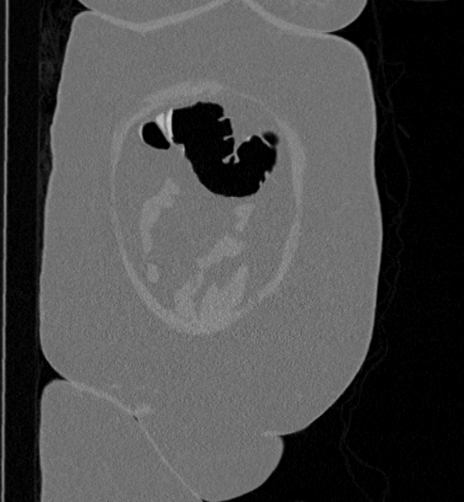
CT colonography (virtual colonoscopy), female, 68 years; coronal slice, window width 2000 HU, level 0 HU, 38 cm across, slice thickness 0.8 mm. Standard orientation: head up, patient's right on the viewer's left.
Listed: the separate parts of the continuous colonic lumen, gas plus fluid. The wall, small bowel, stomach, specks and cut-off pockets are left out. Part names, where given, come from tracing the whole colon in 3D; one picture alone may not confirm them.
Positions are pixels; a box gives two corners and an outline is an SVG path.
Patient in right lateral decubitus (on the right side): fluid settles along the right wall.
The open lumen of the colon shows in 4 places.
| Part | Side | Place | Width | Content |
| --- | --- | --- | --- | --- |
| hepatic flexure | on the patient's right | outline M152 122L160 130L163 137L167 141L169 145L167 148L155 147L154 145L146 142L144 139L143 128L147 123Z | 1.5 cm | filled with gas |
| transverse colon near the hepatic flexure | on the patient's right | x1=156 y1=113 x2=164 y2=131 | 0.6 cm | fluid fills about 85%, tagged (420 HU), fluid at x1=156 y1=114 x2=164 y2=131 |
| transverse colon near the hepatic flexure | across the midline | outline M198 102L221 107L222 115L217 121L228 119L231 133L222 139L232 138L233 144L232 152L221 159L223 164H228L232 156V163L237 164L238 149L253 137L274 149V163L263 172L264 179L258 181L256 191L242 196L211 191L194 170L185 145L169 139L166 117L171 108L181 110Z | 3.4 cm | a little fluid, contrast-tagged, about 500 HU, up to 7 mm deep, fluid at x1=166 y1=110 x2=174 y2=140 |
| transverse colon | on the patient's left | x1=264 y1=134 x2=276 y2=144 | 0.6 cm | gas-filled, no fluid |